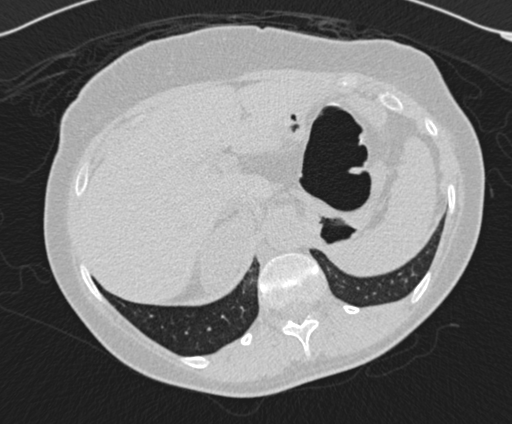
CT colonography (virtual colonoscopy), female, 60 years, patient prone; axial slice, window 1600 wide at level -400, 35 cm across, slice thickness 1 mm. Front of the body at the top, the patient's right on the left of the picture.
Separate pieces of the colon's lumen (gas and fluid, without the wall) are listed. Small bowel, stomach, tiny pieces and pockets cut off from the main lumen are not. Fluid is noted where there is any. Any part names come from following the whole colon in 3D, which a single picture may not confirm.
Boxes give (left top right bottom), outlines (x y x y ...) and points (x y), in pixels.
The slice lies about 13 cm above the top of the iliac crests. The open lumen of the colon shows in one place.
1. Colon, on the patient's left: (300 107 370 210); 3.4 cm wide.